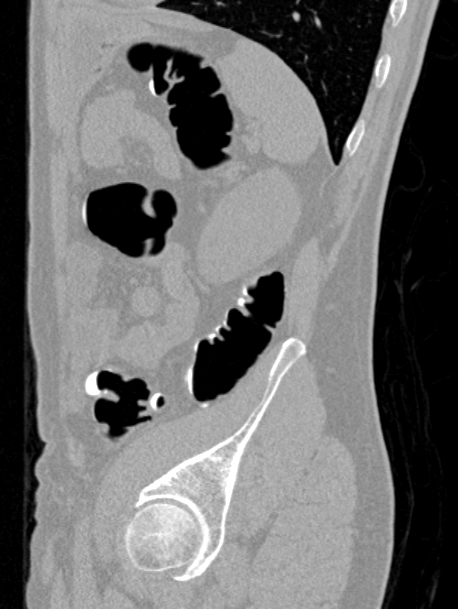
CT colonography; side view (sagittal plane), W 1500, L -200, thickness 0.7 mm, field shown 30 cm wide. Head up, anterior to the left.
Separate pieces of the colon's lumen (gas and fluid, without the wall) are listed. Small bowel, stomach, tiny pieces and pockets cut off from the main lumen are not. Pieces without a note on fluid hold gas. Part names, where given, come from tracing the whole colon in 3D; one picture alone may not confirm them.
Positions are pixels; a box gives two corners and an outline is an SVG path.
Patient prone: fluid settles along the front wall.
The plane lies 8 cm left of the midline. Colon lumen: 4 pieces.
1. Transverse colon: x1=83 y1=184 x2=175 y2=256; 3.5 cm wide; a little fluid, tagged bright, near 360 HU, up to 3 mm deep, fluid at x1=83 y1=202 x2=87 y2=221.
2. Sigmoid colon: outline M103 371L118 375L125 383L135 378L143 381L148 394L146 398L137 399L136 404L144 409H140L136 417L150 418L123 426L124 432L119 435H110V425L106 421L98 420L95 405L99 399L118 402L120 396L106 386L97 391L86 389L87 378L94 372Z; 1.7 cm wide; 10% of it is fluid, tagged bright, near 1070 HU, up to 9 mm deep, fluid at x1=86 y1=372 x2=99 y2=391.
3. Descending colon running into the splenic flexure: outline M139 44L186 53L199 58L200 68H211L219 86L209 96L222 94L231 114L230 130L224 132L229 142L220 149L225 155L220 162L200 168L182 151L178 126L170 119L176 103L169 104L168 96L185 76H178L176 67L170 75L174 58H167L162 74L167 87L157 93L153 64L139 70L129 60L130 50Z; 3.3 cm wide; gas, with bright residue at its wall.
4. Descending colon near the sigmoid colon: outline M274 272L282 275L283 298L274 327L265 322L262 325L270 333L269 341L228 391L198 400L190 394L186 377L196 363L200 343L207 340L214 345L215 339L224 341L220 331L232 329L228 317L233 308L250 317L252 313L246 305L237 300L242 287L255 289L261 276Z; 3.0 cm wide; 5% of it is fluid, tagged (510 HU), up to 6 mm deep, fluid at x1=237 y1=286 x2=250 y2=304 and x1=186 y1=368 x2=194 y2=394.